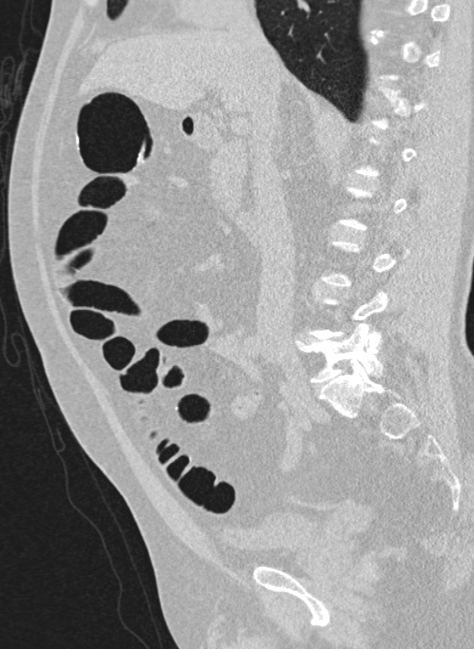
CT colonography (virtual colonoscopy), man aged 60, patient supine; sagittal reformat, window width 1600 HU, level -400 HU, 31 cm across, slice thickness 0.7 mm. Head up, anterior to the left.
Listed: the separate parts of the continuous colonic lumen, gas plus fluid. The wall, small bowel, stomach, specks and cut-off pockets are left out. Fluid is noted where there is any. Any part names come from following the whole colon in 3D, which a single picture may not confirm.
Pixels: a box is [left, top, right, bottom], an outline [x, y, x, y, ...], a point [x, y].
The plane lies 2 cm right of the midline. Colon lumen: 5 pieces.
| Part | Place | Width | Content |
| --- | --- | --- | --- |
| colon | [78, 94, 151, 172] | 4.3 cm | gas-filled; some tagged residue lies along the wall |
| colon | [158, 440, 178, 462] | 0.8 cm | gas |
| colon | [167, 456, 188, 479] | 0.9 cm | gas |
| colon | [179, 395, 208, 421] | 1.8 cm | gas |
| colon | outline [193, 467, 204, 468, 212, 473, 214, 476, 212, 485, 214, 487, 220, 482, 225, 482, 232, 487, 233, 501, 226, 511, 215, 512, 203, 505, 199, 505, 180, 488, 179, 481] | 1.9 cm | gas |